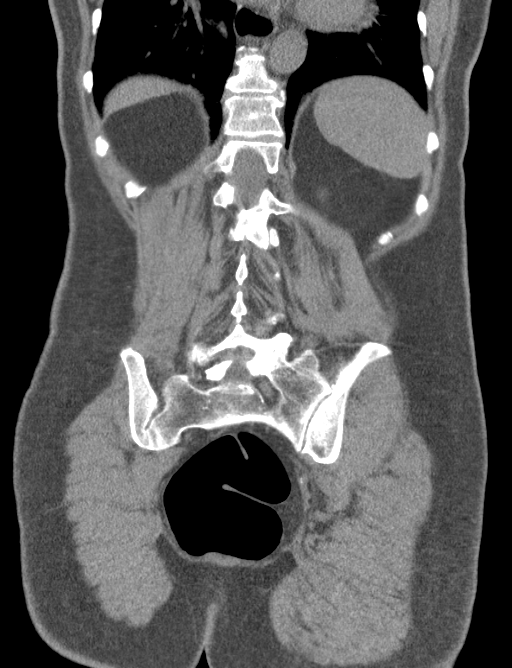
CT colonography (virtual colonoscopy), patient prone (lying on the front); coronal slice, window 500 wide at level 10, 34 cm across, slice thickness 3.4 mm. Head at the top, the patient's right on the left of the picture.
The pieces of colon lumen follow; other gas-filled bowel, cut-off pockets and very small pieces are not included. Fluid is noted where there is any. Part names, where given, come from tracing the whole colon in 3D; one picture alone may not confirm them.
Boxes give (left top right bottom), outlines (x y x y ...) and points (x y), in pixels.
Colon lumen: one piece.
| Part | Place | Width |
| --- | --- | --- |
| rectum near the sigmoid colon | (165 434 288 558) | 4.4 cm |